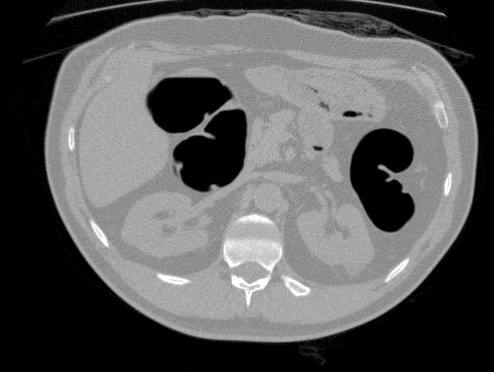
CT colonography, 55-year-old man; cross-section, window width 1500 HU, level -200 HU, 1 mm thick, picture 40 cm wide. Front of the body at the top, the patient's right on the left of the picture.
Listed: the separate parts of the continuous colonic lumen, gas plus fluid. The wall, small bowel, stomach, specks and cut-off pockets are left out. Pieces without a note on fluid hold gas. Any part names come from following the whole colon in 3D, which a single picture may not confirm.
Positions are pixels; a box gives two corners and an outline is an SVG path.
The fluid lies against the anterior wall of the bowel, so the patient is prone (lying on the front).
The slice lies about 14 cm above the top of the iliac crests. The open lumen of the colon shows in 3 places.
Transverse colon near the hepatic flexure, on the patient's right, at x1=148 y1=67 x2=230 y2=132: 4.3 cm wide, about 10% fluid, not tagged, about 10 HU, up to 10 mm deep, fluid at x1=170 y1=67 x2=213 y2=78. Hepatic flexure, on the patient's right, at x1=174 y1=110 x2=245 y2=190: 3.6 cm wide. Left colic (splenic) flexure running into the transverse colon, on the patient's left, at x1=351 y1=129 x2=413 y2=231: 3.3 cm wide.
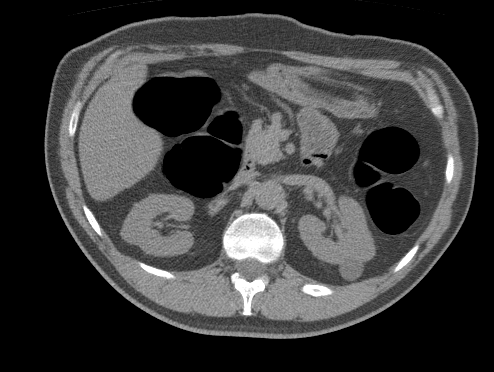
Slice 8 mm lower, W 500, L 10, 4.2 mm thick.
Colon lumen: 6 pieces.
Transverse colon near the hepatic flexure, on the patient's right, at x1=135 y1=69 x2=217 y2=135: 4.5 cm wide, a trace of fluid. Ascending colon near the hepatic flexure, on the patient's right, at x1=164 y1=137 x2=239 y2=196: 3.8 cm wide. Hepatic flexure, near the midline, at x1=209 y1=117 x2=239 y2=142: 1.8 cm wide. Left colic (splenic) flexure, on the patient's left, at x1=357 y1=165 x2=375 y2=184: 1.2 cm wide. Left colic (splenic) flexure running into the transverse colon, on the patient's left, at x1=362 y1=128 x2=417 y2=172: 3.4 cm wide. Left colic (splenic) flexure, on the patient's left, at x1=368 y1=185 x2=418 y2=232: 3.2 cm wide.
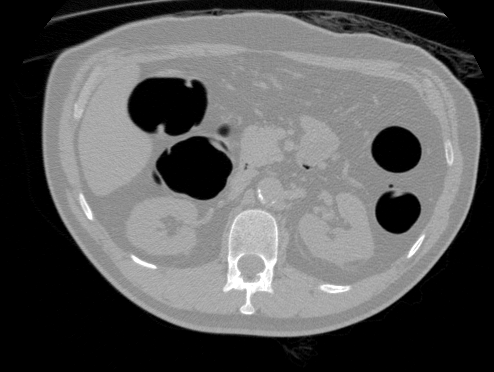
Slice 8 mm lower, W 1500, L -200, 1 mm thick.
Colon lumen: 4 pieces.
Transverse colon, on the patient's right, at x1=129 y1=70 x2=208 y2=134: 4.2 cm wide, a trace of fluid. Ascending colon near the hepatic flexure, on the patient's right, at x1=157 y1=137 x2=231 y2=199: 4.4 cm wide. Transverse colon near the left colic (splenic) flexure, on the patient's left, at x1=372 y1=127 x2=420 y2=171: 3.5 cm wide. Descending colon near the left colic (splenic) flexure, on the patient's left, at x1=376 y1=193 x2=419 y2=232: 2.8 cm wide.